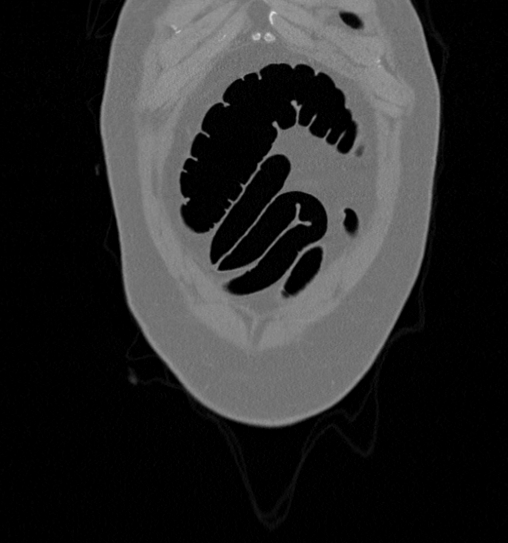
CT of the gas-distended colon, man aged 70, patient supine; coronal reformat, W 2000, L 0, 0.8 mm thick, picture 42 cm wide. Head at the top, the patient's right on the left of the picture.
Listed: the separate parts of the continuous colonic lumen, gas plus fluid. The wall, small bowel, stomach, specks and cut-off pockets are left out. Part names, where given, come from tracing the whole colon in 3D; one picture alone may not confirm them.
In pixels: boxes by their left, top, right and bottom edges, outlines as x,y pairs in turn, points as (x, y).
The open lumen of the colon shows in one place.
1. Transverse colon, across the midline: outline (281,63,292,69,306,65,314,76,323,73,332,81,355,126,351,146,338,149,345,130,333,143,327,140,330,127,323,136,313,134,316,113,300,124,303,105,291,99,293,125,283,129,271,122,276,135,239,183,236,198,226,199,230,204,212,227,195,231,182,214,190,198,180,179,188,172,187,159,198,160,191,153,196,136,210,136,202,129,206,114,217,103,230,105,223,96,236,80,251,73,260,80,264,67); 5.1 cm wide; gas only.